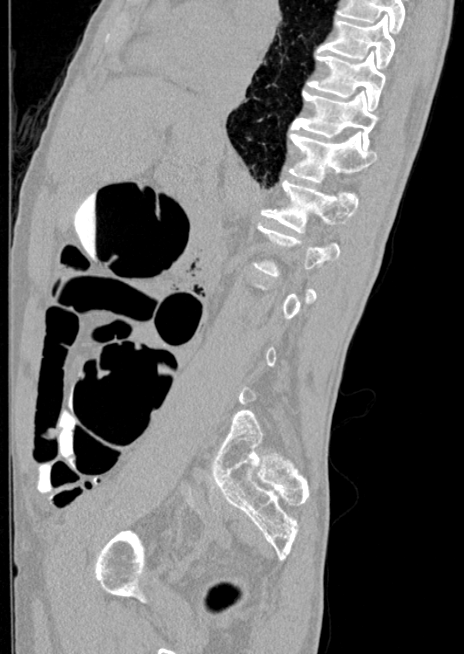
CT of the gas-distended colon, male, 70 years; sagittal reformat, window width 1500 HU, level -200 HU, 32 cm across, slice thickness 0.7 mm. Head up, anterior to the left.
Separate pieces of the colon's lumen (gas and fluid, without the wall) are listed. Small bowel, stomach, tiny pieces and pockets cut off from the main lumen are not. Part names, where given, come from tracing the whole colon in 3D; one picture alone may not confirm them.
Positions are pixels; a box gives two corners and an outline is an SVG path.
Position: prone (lying on the front), as the fluid layers on the front side.
The plane lies 3 cm right of the midline. Colon lumen: 3 pieces.
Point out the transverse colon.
x1=74 y1=183 x2=188 y2=276, 4.8 cm wide, 15% of it is fluid, tagged (630 HU), up to 16 mm deep, fluid at x1=74 y1=192 x2=97 y2=256.
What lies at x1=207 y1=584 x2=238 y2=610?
Rectum near the sigmoid colon, 1.5 cm wide, no fluid.
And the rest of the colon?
Cecum, outline M123 342L133 343L136 351L142 345L167 351L176 366L156 364L157 375L169 376L170 385L160 405L151 409L143 431L128 444L106 440L75 419V426L119 453L104 472L83 473L61 452L60 419L68 411L76 384L86 376L84 365L94 360L95 377L99 380L108 376L111 371L100 365L104 346Z, 4.5 cm wide, fluid fills about 10%, tagged bright, near 680 HU, up to 13 mm deep, fluid at x1=59 y1=394 x2=77 y2=465.